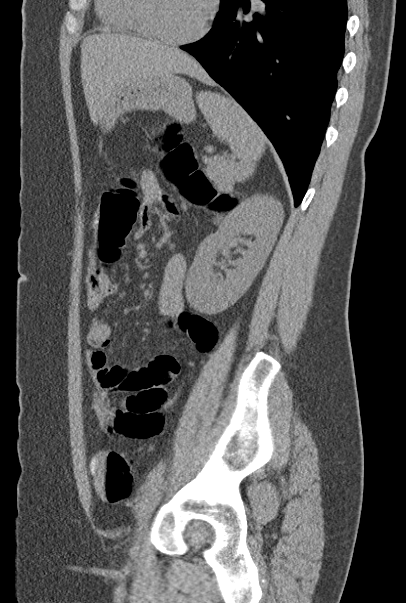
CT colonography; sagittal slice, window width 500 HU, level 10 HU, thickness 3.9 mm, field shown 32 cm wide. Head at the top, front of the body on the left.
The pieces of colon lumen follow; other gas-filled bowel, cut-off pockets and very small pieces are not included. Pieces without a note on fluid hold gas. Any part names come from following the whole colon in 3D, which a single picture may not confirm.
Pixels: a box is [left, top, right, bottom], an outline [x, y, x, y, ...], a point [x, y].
The fluid lies against the anterior wall of the bowel, so the patient is prone (face down).
The plane lies 6 cm left of the midline. Colon lumen: 5 pieces.
Sigmoid colon at [86, 453, 131, 501]: 2.5 cm wide, 50% of it is fluid, untagged (60 HU), up to 18 mm deep, fluid at [86, 457, 108, 499]. Transverse colon at [99, 193, 138, 245]: 2.6 cm wide. Transverse colon at [99, 247, 117, 261]: 1.1 cm wide. Descending colon at outline [183, 144, 190, 148, 196, 165, 185, 176, 188, 178, 197, 171, 200, 172, 215, 192, 205, 202, 197, 202, 190, 199, 169, 172, 169, 155]: 1.9 cm wide. Descending colon at [214, 197, 229, 207]: 0.7 cm wide.